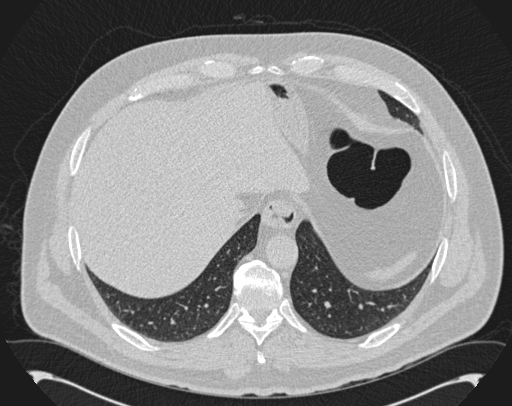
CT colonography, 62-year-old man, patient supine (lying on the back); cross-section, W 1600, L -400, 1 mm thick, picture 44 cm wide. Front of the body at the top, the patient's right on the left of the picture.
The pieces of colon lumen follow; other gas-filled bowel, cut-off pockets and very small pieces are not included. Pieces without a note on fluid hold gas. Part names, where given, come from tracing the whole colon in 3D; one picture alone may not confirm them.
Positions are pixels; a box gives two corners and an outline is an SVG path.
Height: about 22 cm above the iliac crests. One piece of colon lumen.
Left colic (splenic) flexure, on the patient's left, at outline M336 130L344 131L353 141L373 149L369 167L372 171L376 168L375 160L380 150L397 148L408 155L409 169L386 202L373 208L360 206L353 196H346L331 183L327 167L330 158L350 147L349 143L341 147L331 143L332 133Z: 3.6 cm wide.
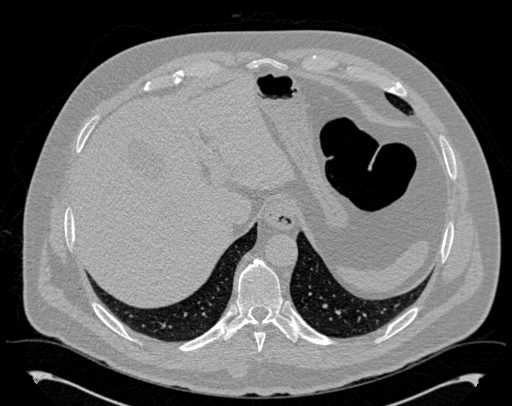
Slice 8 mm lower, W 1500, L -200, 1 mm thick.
One piece of colon lumen.
Left colic (splenic) flexure running into the transverse colon, on the patient's left, at outline M341 118L351 121L377 143L366 167L369 172L384 145L402 144L414 156L415 166L403 193L378 209L360 208L328 180L325 166L334 155H325L320 134L327 123Z: 3.4 cm wide.
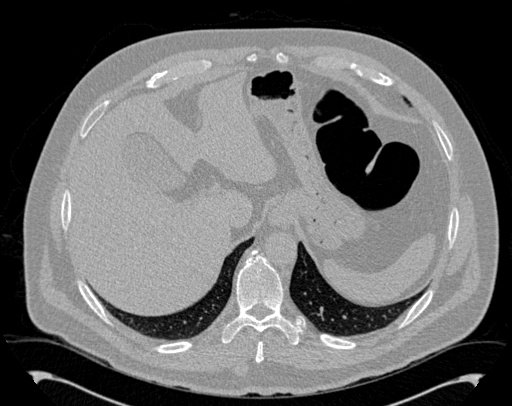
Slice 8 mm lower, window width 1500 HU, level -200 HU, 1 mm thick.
One piece of colon lumen.
Left colic (splenic) flexure running into the transverse colon, on the patient's left, at outline M331 90L362 111L367 126L361 130L372 131L380 142L364 168L366 176L386 144L398 142L415 152L417 173L406 193L394 204L364 208L329 179L316 136L320 128L343 116L337 114L318 122L313 115L315 111L321 114L316 106Z: 4.2 cm wide.